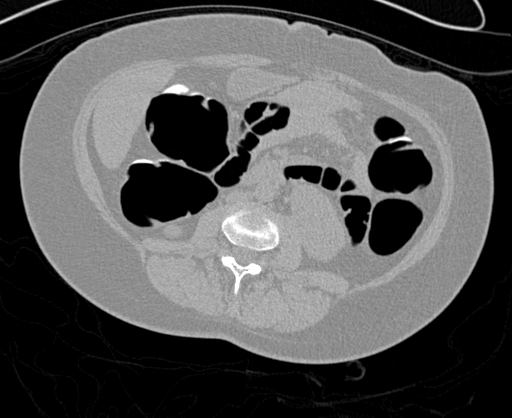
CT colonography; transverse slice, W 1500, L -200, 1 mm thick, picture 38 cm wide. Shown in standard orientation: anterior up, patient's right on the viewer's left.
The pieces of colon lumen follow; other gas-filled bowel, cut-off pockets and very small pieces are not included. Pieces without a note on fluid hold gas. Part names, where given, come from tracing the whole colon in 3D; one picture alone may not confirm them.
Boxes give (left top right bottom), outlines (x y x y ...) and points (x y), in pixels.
The fluid lies against the anterior wall of the bowel, so the patient is prone (face down).
The slice lies about 6 cm above the iliac crests. 5 separate pieces of colon lumen.
1. Ascending colon near the right colic (hepatic) flexure, on the patient's right: (121 162 217 225); 4.0 cm wide; gas-filled; some tagged residue lies along the wall.
2. Transverse colon running into the right colic (hepatic) flexure, on the patient's right: (146 85 228 171); 4.3 cm wide; 5% of it is fluid, contrast-tagged, about 670 HU, up to 9 mm deep, fluid at (162 85 199 96).
3. Transverse colon, on the patient's left: (369 141 431 192); 2.9 cm wide; gas, with bright residue at its wall.
4. Descending colon, on the patient's left: (369 199 421 254); 3.3 cm wide.
5. Transverse colon, on the patient's left: (375 117 403 140); 1.6 cm wide.